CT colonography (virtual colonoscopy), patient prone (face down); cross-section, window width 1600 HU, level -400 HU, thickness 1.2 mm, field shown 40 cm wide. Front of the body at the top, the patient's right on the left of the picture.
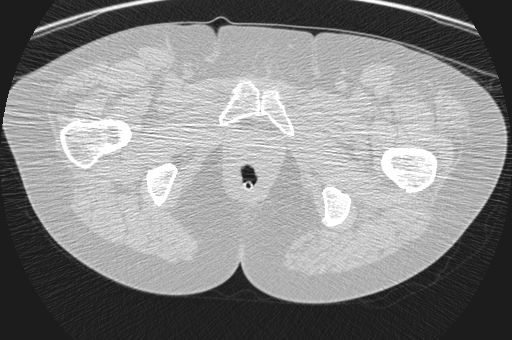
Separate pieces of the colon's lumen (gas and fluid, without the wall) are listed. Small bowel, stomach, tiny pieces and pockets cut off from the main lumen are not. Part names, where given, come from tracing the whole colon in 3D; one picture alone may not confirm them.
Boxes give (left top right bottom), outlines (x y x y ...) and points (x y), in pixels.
Height: about 18 cm below the top of the iliac crests. Colon lumen: one piece.
| Part | Side | Place | Width | Content |
| --- | --- | --- | --- | --- |
| rectum | near the midline | (242 166 255 183) | 0.9 cm | gas only |